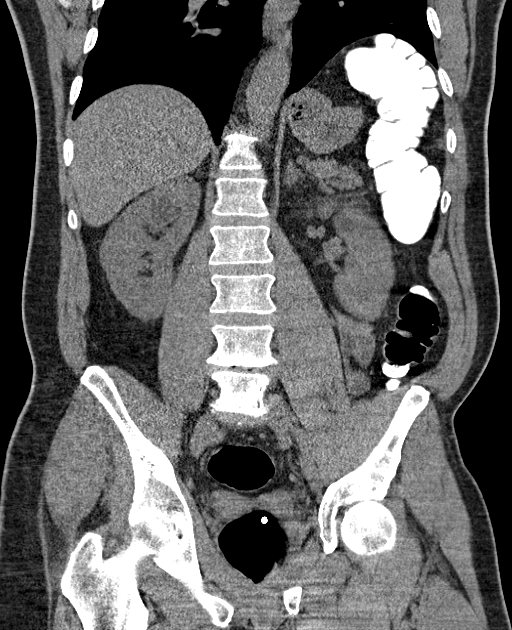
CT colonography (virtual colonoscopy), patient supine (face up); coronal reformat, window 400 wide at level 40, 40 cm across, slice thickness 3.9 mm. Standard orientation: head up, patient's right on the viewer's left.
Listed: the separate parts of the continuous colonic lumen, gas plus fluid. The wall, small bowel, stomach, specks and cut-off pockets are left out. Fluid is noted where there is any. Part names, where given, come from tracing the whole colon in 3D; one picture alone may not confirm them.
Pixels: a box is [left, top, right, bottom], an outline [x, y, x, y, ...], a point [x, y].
The open lumen of the colon shows in 7 places.
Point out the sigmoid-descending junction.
On the patient's left, [383, 364, 407, 377], 0.9 cm wide, filled with fluid, contrast-tagged, about 1190 HU; on the patient's left, outline [389, 333, 392, 333, 400, 338, 413, 341, 423, 347, 423, 350, 417, 350, 417, 352, 421, 354, 421, 360, 417, 361, 415, 359, 411, 359, 405, 363, 402, 363, 393, 358, 390, 358, 387, 354, 387, 347, 391, 344, 387, 340], 1.9 cm wide.
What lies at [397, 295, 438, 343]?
Descending colon, 2.4 cm wide.
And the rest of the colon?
Rectosigmoid region, near the midline, [209, 448, 273, 488], 3.1 cm wide.
Rectum, near the midline, outline [254, 514, 262, 515, 260, 526, 263, 529, 267, 527, 268, 517, 277, 529, 276, 537, 273, 538, 276, 540, 270, 551, 271, 559, 256, 580, 236, 567, 220, 545, 221, 536, 231, 523], 3.6 cm wide, gas-filled; some tagged residue lies along the wall.
Descending colon running into the splenic flexure, on the patient's left, outline [379, 35, 392, 36, 411, 46, 414, 50, 406, 59, 422, 56, 422, 65, 430, 69, 435, 80, 434, 86, 422, 88, 436, 89, 438, 94, 434, 106, 426, 109, 429, 115, 421, 135, 416, 137, 418, 143, 405, 149, 414, 151, 434, 169, 439, 193, 424, 232, 410, 242, 392, 234, 384, 215, 384, 200, 393, 198, 398, 188, 409, 181, 380, 186, 376, 167, 367, 156, 370, 130, 383, 120, 380, 101, 392, 94, 358, 89, 349, 80, 346, 68, 348, 54, 358, 48, 374, 48], 3.7 cm wide, filled with fluid, contrast-tagged, about 500 HU.
Descending colon, on the patient's left, [411, 286, 429, 297], 0.7 cm wide, filled with fluid, tagged (1040 HU).